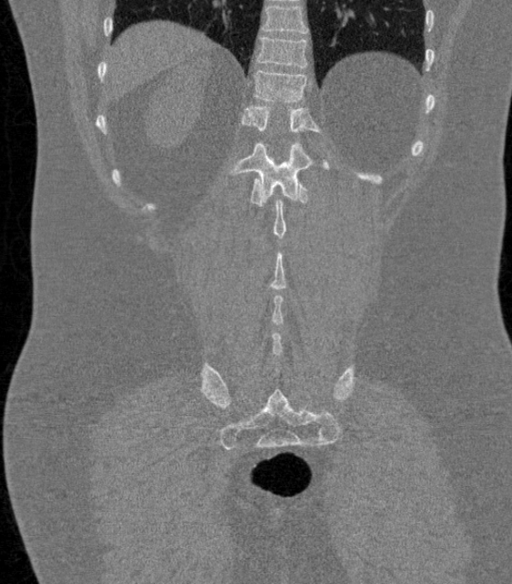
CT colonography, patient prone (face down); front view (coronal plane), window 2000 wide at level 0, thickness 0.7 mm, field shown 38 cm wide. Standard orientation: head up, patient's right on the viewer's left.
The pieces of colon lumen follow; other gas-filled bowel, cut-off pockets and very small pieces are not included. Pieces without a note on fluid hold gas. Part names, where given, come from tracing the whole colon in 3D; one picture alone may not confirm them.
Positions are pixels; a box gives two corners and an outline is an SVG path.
Colon lumen: one piece.
1. Rectosigmoid region, near the midline: x1=253 y1=453 x2=310 y2=496; 3.0 cm wide.